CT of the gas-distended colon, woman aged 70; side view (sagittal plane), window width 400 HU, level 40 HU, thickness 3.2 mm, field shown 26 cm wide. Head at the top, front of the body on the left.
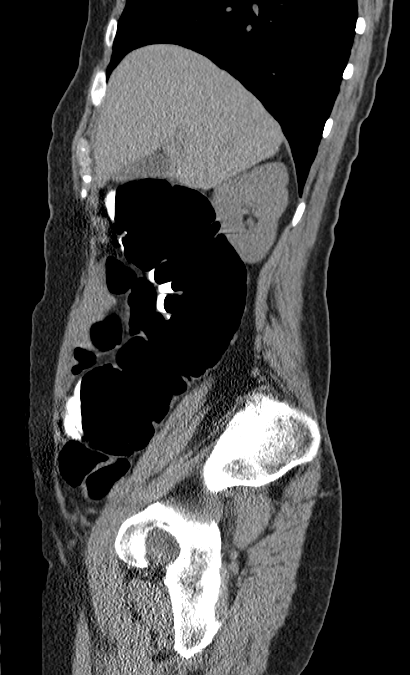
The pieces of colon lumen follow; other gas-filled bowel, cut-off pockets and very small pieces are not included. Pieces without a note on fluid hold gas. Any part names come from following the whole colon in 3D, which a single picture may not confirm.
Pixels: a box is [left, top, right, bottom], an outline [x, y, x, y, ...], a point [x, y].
Position: prone (lying on the front), as the fluid layers on the anterior side.
The plane lies 6 cm right of the midline. The open lumen of the colon shows in one place.
1. Colonic loop: outline [141, 181, 189, 189, 206, 199, 213, 213, 207, 224, 218, 224, 211, 239, 222, 235, 243, 265, 244, 295, 238, 323, 214, 363, 198, 375, 174, 369, 185, 388, 168, 392, 166, 410, 149, 421, 152, 434, 143, 446, 128, 439, 123, 444, 129, 452, 117, 454, 94, 445, 85, 430, 71, 434, 67, 406, 89, 372, 107, 365, 124, 371, 120, 351, 132, 340, 150, 340, 144, 326, 155, 314, 166, 323, 172, 318, 170, 310, 158, 308, 161, 294, 185, 292, 161, 292, 160, 285, 175, 279, 157, 282, 150, 271, 170, 259, 162, 257, 147, 269, 131, 261, 123, 243, 129, 230, 110, 216, 111, 194]; 4.6 cm wide; fluid fills about 5%, tagged (730 HU), up to 12 mm deep, fluid at [107, 192, 116, 221], [150, 270, 155, 280], [159, 283, 173, 292], [158, 294, 166, 310] and [66, 384, 84, 436].